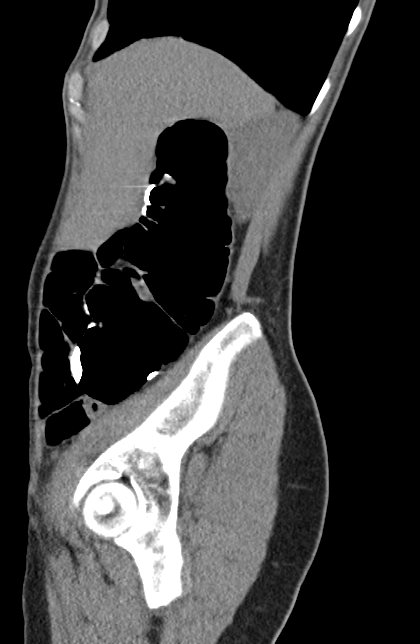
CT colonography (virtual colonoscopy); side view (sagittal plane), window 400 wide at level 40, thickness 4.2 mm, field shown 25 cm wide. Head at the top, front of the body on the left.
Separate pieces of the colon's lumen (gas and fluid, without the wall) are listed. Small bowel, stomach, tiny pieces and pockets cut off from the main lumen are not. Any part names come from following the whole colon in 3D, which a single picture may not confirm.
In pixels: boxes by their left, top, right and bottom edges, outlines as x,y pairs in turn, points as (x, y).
Patient prone: fluid settles along the front wall.
The plane lies 7 cm right of the midline. Colon lumen: 2 pieces.
Cecum at outline (106,271,115,271,128,279,138,300,156,306,185,336,184,345,173,359,161,360,141,384,114,402,83,389,74,377,71,362,87,331,105,327,104,319,97,320,90,312,87,296,96,286,112,287,104,278): 4.1 cm wide, a little fluid, tagged (2860 HU), up to 7 mm deep, fluid at (l=71, t=348, r=82, b=380). Stretch from the hepatic flexure to the cecum-ascending junction at outline (185,120,207,122,224,135,221,195,230,236,222,246,228,252,221,283,215,293,202,296,212,303,205,322,184,310,179,313,193,330,187,329,157,300,145,278,151,273,149,269,131,262,125,253,133,227,137,224,145,233,150,232,142,217,160,225,147,211,153,206,165,211,168,206,151,201,151,192,179,185,168,171,162,171,156,181,152,177,158,168,161,135): 4.6 cm wide, gas-filled; some tagged residue lies along the wall.